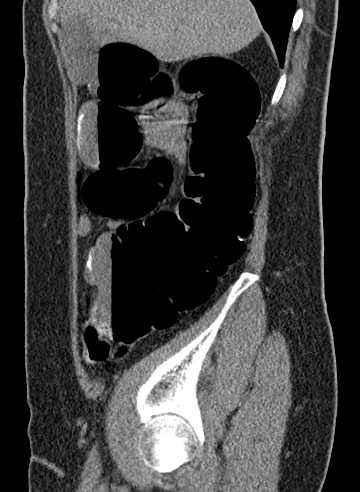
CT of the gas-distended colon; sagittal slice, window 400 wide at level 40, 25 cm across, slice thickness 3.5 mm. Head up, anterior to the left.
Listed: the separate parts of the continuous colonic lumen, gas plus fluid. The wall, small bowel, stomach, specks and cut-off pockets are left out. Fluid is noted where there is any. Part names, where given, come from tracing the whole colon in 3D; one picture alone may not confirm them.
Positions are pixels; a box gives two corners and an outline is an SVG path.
Position: prone, as the fluid layers on the front side.
The plane lies 7 cm right of the midline. Colon lumen: 6 pieces.
Transverse colon at x1=74 y1=100 x2=140 y2=166: 4.0 cm wide, about 40% fluid, not tagged, about 50 HU, up to 20 mm deep, fluid at x1=74 y1=100 x2=101 y2=166. Transverse colon at x1=83 y1=170 x2=162 y2=217: 3.1 cm wide. Ascending colon running into the cecum at outline M205 58L235 64L257 89L258 111L244 136L253 162L249 229L234 236L243 245L231 262L212 255L225 267L218 275L204 269L213 284L190 308L179 309L156 285L175 318L162 327L152 322L125 342L115 329L109 334L93 321L98 289L85 275L86 257L104 229L129 231L133 223L145 228L159 213L172 214L185 233L192 229L180 206L183 200L204 204L203 194H187L185 186L188 179L206 177L192 168L191 147L200 99L208 92L186 87L182 79L187 66Z: 5.0 cm wide, fluid fills about 10%, untagged (40 HU), up to 24 mm deep, fluid at x1=85 y1=226 x2=118 y2=334. Transverse colon at x1=86 y1=44 x2=156 y2=104: 3.8 cm wide, fluid fills about 15%, untagged (20 HU), up to 11 mm deep, fluid at x1=86 y1=52 x2=100 y2=94. Transverse colon running into the hepatic flexure at x1=147 y1=80 x2=164 y2=96: 0.5 cm wide. Transverse colon at x1=150 y1=162 x2=168 y2=181: 1.2 cm wide.